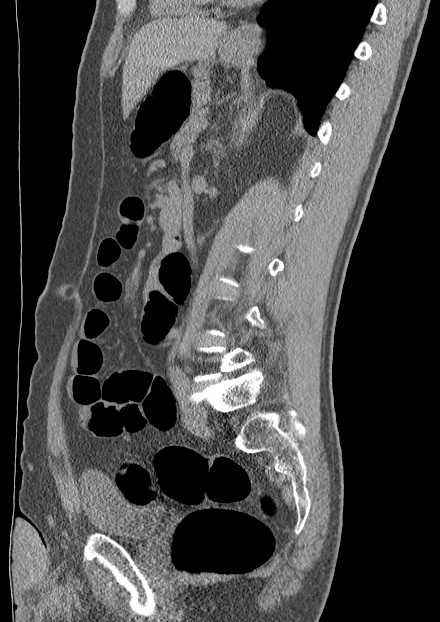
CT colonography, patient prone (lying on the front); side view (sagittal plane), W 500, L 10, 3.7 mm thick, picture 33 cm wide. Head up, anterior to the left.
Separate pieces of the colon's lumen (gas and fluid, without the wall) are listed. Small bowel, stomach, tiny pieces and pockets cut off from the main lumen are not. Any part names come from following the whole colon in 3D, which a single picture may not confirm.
Boxes give (left top right bottom), outlines (x y x y ...) and points (x y), in pixels.
The plane lies 3 cm left of the midline. Colon lumen: 5 pieces.
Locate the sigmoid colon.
Outline (133 466 137 466 143 469 146 473 147 480 145 481 145 488 148 494 151 497 152 496 147 501 142 503 138 503 132 500 119 486 119 482 121 483 123 481 130 468), 1.7 cm wide, gas only; sigmoid colon near the rectum, (156 447 206 502), 3.3 cm wide, no fluid.
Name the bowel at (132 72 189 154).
Transverse colon, 3.0 cm wide, gas-filled, no fluid.
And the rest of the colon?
Rectum, (174 510 273 571), 4.5 cm wide, gas-filled, no fluid.
Rectosigmoid region, (207 458 249 500), 2.7 cm wide, no fluid.